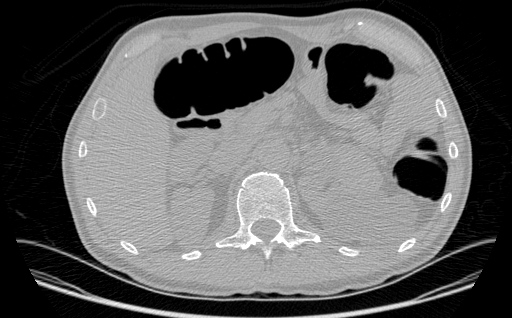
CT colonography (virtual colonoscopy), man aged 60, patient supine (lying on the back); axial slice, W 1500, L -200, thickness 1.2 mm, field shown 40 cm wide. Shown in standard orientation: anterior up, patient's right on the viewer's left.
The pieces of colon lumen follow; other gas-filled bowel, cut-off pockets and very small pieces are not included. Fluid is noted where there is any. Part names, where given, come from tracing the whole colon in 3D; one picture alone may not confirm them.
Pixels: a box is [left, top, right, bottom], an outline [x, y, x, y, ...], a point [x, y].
Height: about 12 cm above the iliac crests. The open lumen of the colon shows in 4 places.
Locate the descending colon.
On the patient's left, [393, 156, 446, 199], 2.7 cm wide; on the patient's left, [418, 138, 435, 149], 0.9 cm wide.
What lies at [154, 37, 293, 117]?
Transverse colon running into the hepatic flexure, 4.0 cm wide.
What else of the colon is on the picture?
Transverse colon near the left colic (splenic) flexure, on the patient's left, [325, 44, 392, 107], 3.2 cm wide.